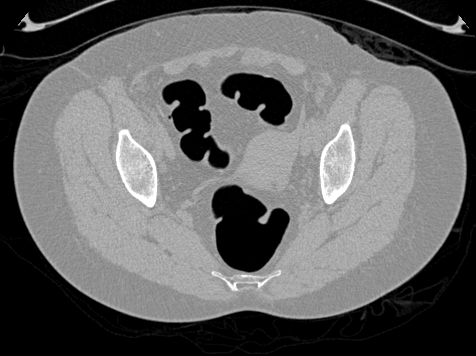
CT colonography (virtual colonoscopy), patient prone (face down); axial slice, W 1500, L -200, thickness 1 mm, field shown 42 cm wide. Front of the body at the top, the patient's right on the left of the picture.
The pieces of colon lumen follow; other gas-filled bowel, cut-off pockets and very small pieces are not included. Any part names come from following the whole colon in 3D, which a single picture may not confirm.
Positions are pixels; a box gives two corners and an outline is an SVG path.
Level: about 11 cm below the top of the iliac crests. Colon lumen: 3 pieces.
1. Sigmoid colon, on the patient's right: outline M186 80L195 82L204 94V103L197 109L208 111L210 120L209 129L202 137L210 136L216 147L227 154L228 161L223 167L210 162L209 149L196 160L190 158L181 147V139L192 129L187 127L180 131L176 127L172 113L180 105V101L174 99L168 103L163 91L170 84Z; 2.2 cm wide; no fluid.
2. Sigmoid colon near the rectum, near the midline: x1=212 y1=186 x2=288 y2=271; 4.5 cm wide; gas-filled, no fluid.
3. Sigmoid colon, near the midline: outline M235 74L257 75L278 81L291 101L290 109L284 115L283 121L274 124L265 120L260 114L266 107L264 102L259 103L254 109L240 105L238 100L241 93L238 89L234 91L233 97L224 94L223 83Z; 2.5 cm wide; filled with gas.